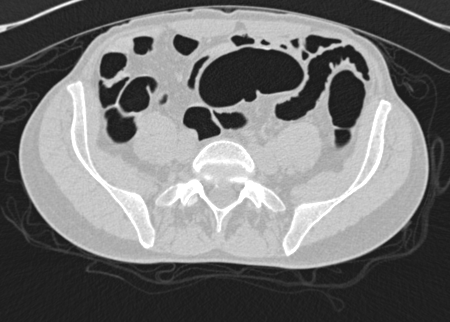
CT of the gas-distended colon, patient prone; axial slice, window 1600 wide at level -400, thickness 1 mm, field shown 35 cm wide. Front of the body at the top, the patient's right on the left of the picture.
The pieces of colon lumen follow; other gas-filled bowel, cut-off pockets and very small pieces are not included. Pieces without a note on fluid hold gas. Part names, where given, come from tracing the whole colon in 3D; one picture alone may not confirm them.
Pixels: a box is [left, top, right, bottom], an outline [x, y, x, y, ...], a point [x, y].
Height: about 4 cm below the top of the iliac crests. 4 separate pieces of colon lumen.
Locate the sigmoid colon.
Near the midline, [199, 48, 302, 106], 3.6 cm wide; sigmoid colon near the descending colon, on the patient's left, [329, 71, 364, 127], 2.6 cm wide.
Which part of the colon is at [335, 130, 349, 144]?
Sigmoid-descending junction, 1.1 cm wide.
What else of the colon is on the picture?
Cecum, on the patient's right, [106, 109, 135, 141], 1.8 cm wide.
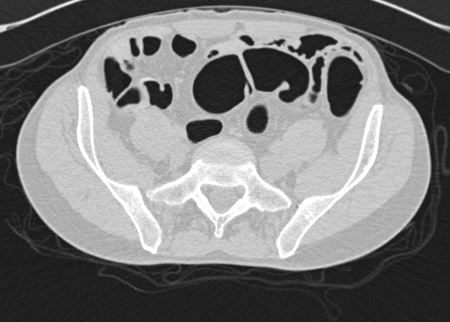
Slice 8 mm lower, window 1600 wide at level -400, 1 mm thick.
The open lumen of the colon shows in 4 places.
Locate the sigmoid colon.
Near the midline, [193, 55, 246, 112], 3.7 cm wide; on the patient's left, outline [262, 48, 285, 53, 304, 65, 308, 74, 304, 92, 290, 101, 283, 100, 279, 95, 280, 92, 290, 89, 289, 83, 284, 79, 272, 90, 256, 88, 243, 53, 246, 50], 2.9 cm wide; near the midline, [247, 106, 267, 132], 1.4 cm wide; sigmoid colon near the descending colon, on the patient's left, [328, 57, 361, 115], 2.5 cm wide.
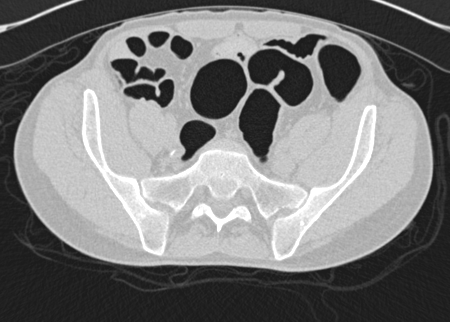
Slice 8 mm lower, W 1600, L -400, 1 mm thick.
4 separate pieces of colon lumen.
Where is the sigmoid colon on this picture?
Near the midline, [191, 59, 246, 118], 3.8 cm wide; near the midline, outline [256, 89, 268, 92, 279, 105, 271, 132, 271, 141, 263, 156, 264, 160, 261, 159, 261, 156, 256, 155, 244, 138, 244, 133, 239, 125, 243, 107], 2.8 cm wide; on the patient's left, outline [269, 49, 279, 51, 308, 69, 312, 81, 311, 88, 305, 98, 297, 104, 289, 104, 275, 89, 275, 86, 285, 77, 283, 69, 279, 69, 266, 84, 252, 80, 248, 68, 251, 57, 259, 51], 2.3 cm wide; on the patient's left, [319, 45, 359, 100], 2.8 cm wide.